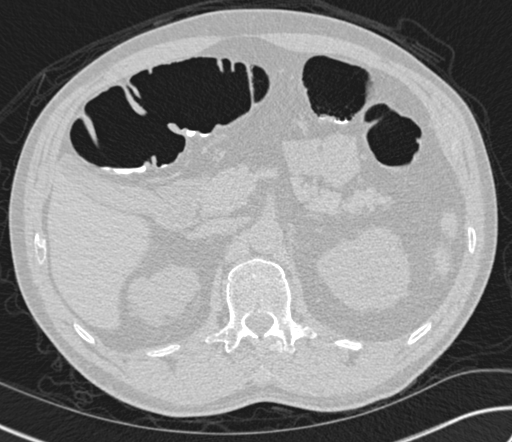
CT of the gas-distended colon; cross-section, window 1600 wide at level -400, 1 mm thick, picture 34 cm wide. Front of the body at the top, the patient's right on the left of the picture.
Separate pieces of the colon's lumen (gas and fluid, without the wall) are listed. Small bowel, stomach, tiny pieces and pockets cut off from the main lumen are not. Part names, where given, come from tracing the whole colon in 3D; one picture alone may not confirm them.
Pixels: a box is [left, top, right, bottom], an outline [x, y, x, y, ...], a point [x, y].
The fluid lies against the posterior wall of the bowel, so the patient is supine (lying on the back).
Height: about 12 cm above the iliac crests. 4 separate pieces of colon lumen.
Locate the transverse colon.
Stretch from the transverse colon to the ascending colon, on the patient's right, outline [200, 57, 215, 59, 221, 73, 223, 59, 229, 61, 231, 72, 235, 71, 236, 63, 244, 66, 250, 100, 246, 111, 227, 123, 216, 123, 205, 136, 187, 135, 185, 126, 180, 128, 175, 122, 168, 122, 166, 127, 184, 138, 182, 150, 172, 161, 160, 165, 152, 154, 150, 161, 143, 161, 145, 169, 140, 172, 101, 169, 76, 150, 70, 133, 78, 119, 95, 146, 99, 146, 93, 121, 85, 110, 87, 103, 118, 86, 133, 111, 144, 116, 147, 111, 129, 89, 141, 98, 131, 78, 145, 70, 151, 74, 153, 68, 161, 65], 4.6 cm wide, a little fluid, tagged bright, near 680 HU, fluid at [185, 128, 207, 136] and [100, 163, 146, 173]; near the midline, [253, 66, 267, 101], 0.9 cm wide, gas only; on the patient's left, [303, 56, 367, 124], 3.7 cm wide, about 5% fluid, near 120 HU, up to 8 mm deep, fluid at [319, 113, 347, 124].
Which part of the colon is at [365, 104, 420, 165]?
Descending colon near the left colic (splenic) flexure, 3.0 cm wide, gas only.